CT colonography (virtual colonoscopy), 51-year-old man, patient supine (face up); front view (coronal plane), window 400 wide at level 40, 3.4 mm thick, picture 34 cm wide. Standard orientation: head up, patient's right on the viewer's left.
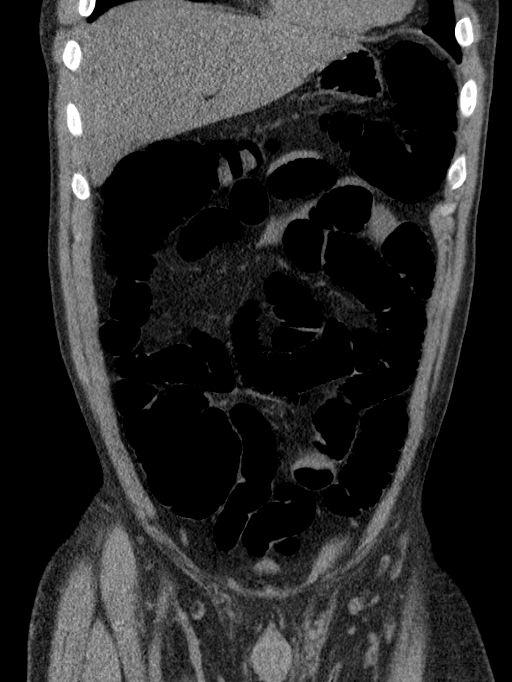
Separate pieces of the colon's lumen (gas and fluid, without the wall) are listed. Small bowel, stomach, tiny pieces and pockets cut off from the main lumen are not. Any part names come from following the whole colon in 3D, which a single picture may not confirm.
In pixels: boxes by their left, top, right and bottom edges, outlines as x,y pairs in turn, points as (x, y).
Colon lumen: 9 pieces.
Right colic (hepatic) flexure running into the ascending colon, on the patient's right, at outline (162,143,174,143,180,152,185,144,202,148,220,146,212,152,216,183,211,183,204,166,203,178,199,174,194,177,208,189,203,203,188,216,181,212,179,222,163,229,163,236,153,249,139,253,105,229,106,186,108,181,120,187,125,185,116,178,115,171,129,156,140,152,148,163,154,164,150,149): 4.2 cm wide, gas-filled, no fluid. Ascending colon near the right colic (hepatic) flexure, on the patient's right, at (l=107, t=239, r=134, b=258): 0.7 cm wide, gas-filled, no fluid. Cecum near the ascending colon, on the patient's right, at (l=118, t=382, r=153, b=412): 1.8 cm wide, gas-filled, no fluid. Cecum, on the patient's right, at (l=125, t=387, r=239, b=517): 5.7 cm wide, gas only. Transverse colon near the right colic (hepatic) flexure, near the midline, at (l=226, t=145, r=239, b=172): 0.6 cm wide, gas-filled, no fluid. Sigmoid colon, on the patient's left, at outline (388,400,401,403,405,420,404,427,399,430,401,441,398,447,392,446,397,452,392,469,385,470,388,480,378,487,379,493,371,505,365,502,350,511,336,510,329,504,327,495,331,488,338,487,348,500,352,499,350,488,340,481,342,471,345,467,354,468,349,459,359,455,355,448,365,431,362,426,365,415,372,409,382,409,381,403): 2.4 cm wide, no fluid. Transverse colon, on the patient's left, at (l=330, t=115, r=342, b=136): 0.7 cm wide, filled with gas. Transverse colon, on the patient's left, at (l=342, t=120, r=360, b=145): 1.0 cm wide, no fluid. Splenic flexure running into the transverse colon, on the patient's left, at outline (401,44,424,50,454,87,450,93,453,128,449,131,452,147,446,157,448,162,443,175,436,176,433,191,429,193,423,186,422,197,413,201,375,185,357,172,351,160,371,125,385,127,385,143,398,140,402,158,415,153,415,145,408,141,406,133,423,130,416,126,406,128,398,118,396,106,408,100,394,97,385,70,391,51): 3.4 cm wide, gas only.